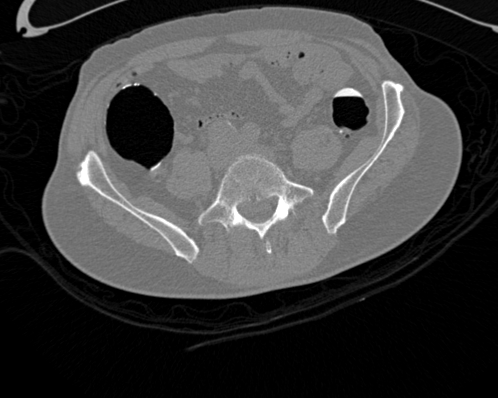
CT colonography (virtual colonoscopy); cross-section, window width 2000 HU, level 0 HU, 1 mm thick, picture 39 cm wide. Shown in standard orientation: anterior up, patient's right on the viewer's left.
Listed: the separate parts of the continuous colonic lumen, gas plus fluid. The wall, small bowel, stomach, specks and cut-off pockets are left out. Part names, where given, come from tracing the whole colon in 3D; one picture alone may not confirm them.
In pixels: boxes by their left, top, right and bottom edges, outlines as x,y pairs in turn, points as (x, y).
Patient prone (face down): fluid settles along the anterior wall.
Level: about 4 cm below the top of the iliac crests. 2 separate pieces of colon lumen.
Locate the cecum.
On the patient's right, (l=106, t=86, r=173, b=168), 5.1 cm wide, gas-filled; some tagged residue lies along the wall.
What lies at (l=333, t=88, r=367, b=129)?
Sigmoid-descending junction, 2.5 cm wide, fluid fills about 15%, tagged (900 HU), up to 9 mm deep, fluid at (l=334, t=88, r=361, b=98).